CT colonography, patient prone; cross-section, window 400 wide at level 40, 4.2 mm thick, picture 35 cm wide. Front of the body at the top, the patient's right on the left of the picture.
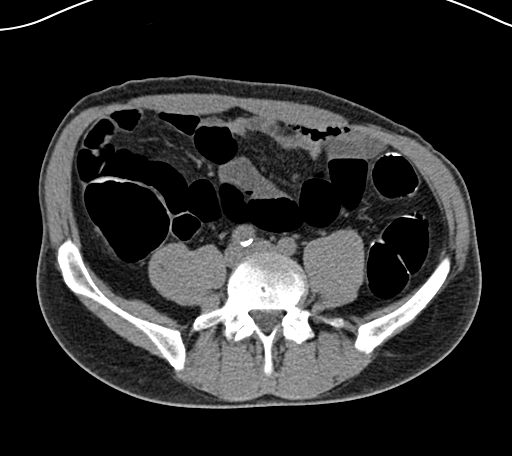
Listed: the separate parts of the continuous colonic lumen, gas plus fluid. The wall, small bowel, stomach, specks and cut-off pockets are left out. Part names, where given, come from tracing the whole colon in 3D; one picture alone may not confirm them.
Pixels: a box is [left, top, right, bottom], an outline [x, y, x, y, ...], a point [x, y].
The slice lies about 2 cm below the top of the iliac crests. 3 separate pieces of colon lumen.
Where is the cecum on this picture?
On the patient's right, [85, 182, 168, 260], 4.2 cm wide, no fluid.
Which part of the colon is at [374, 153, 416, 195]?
Sigmoid colon, 2.5 cm wide, about 5% fluid, tagged (430 HU), up to 3 mm deep, fluid at [387, 153, 399, 157].
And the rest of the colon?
Junction of the sigmoid and descending colon, on the patient's left, outline [401, 218, 424, 226, 425, 252, 419, 266, 412, 272, 400, 252, 392, 252, 407, 277, 397, 291, 383, 295, 373, 289, 369, 277, 371, 250, 376, 244, 390, 250, 393, 248, 384, 234], 2.4 cm wide, gas only.